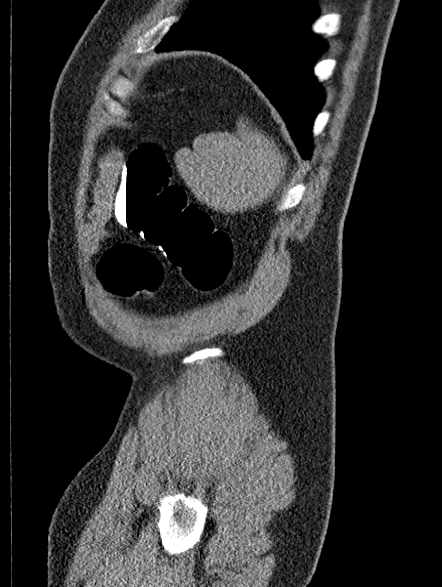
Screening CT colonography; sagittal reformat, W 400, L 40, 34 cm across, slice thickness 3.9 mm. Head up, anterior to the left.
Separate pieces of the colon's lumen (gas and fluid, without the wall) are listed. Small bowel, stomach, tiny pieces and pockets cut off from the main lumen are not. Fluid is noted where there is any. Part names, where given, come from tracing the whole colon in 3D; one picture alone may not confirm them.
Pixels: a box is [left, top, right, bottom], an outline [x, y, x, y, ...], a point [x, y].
The fluid lies against the anterior wall of the bowel, so the patient is prone (face down).
The plane lies 13 cm left of the midline. The open lumen of the colon shows in 2 places.
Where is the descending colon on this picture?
Outline [136, 151, 154, 152, 167, 166, 167, 182, 156, 186, 159, 190, 152, 193, 154, 197, 172, 186, 178, 188, 185, 198, 178, 211, 183, 214, 194, 207, 212, 223, 208, 234, 211, 237, 218, 232, 228, 239, 228, 265, 214, 285, 195, 285, 185, 275, 182, 264, 170, 259, 160, 243, 145, 237, 143, 227, 135, 229, 117, 219, 115, 201, 124, 166], 3.6 cm wide, fluid fills about 5%, contrast-tagged, about 960 HU, up to 11 mm deep, fluid at [115, 168, 128, 226].
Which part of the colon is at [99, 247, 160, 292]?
Sigmoid colon, 3.4 cm wide.